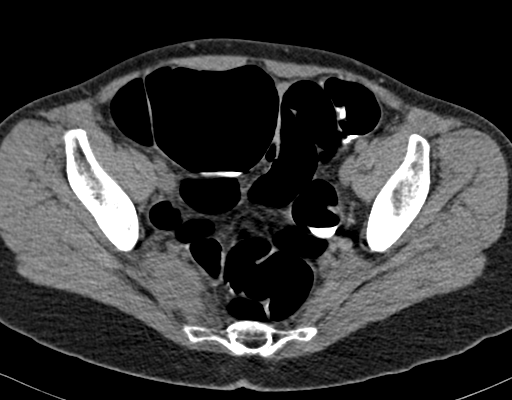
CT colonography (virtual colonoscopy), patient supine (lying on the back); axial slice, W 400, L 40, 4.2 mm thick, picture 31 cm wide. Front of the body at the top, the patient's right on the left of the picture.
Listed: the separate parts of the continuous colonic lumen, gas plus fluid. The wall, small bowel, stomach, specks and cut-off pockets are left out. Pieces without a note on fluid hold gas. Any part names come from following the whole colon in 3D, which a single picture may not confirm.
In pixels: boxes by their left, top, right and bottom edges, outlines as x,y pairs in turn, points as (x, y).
The slice lies about 10 cm below the top of the iliac crests. The open lumen of the colon shows in 8 places.
1. Colonic loop, on the patient's right: (l=113, t=81, r=150, b=142); 1.9 cm wide.
2. Colonic loop, near the midline: (l=146, t=67, r=277, b=175); 5.9 cm wide; a little fluid, tagged (480 HU), up to 4 mm deep, fluid at (l=222, t=169, r=239, b=175).
3. Colonic loop, on the patient's right: (l=151, t=203, r=177, b=227); 1.2 cm wide.
4. Colonic loop, on the patient's right: (l=181, t=179, r=237, b=210); 1.8 cm wide.
5. Colonic loop, near the midline: outline (252,242,262,242,267,246,264,253,251,259,256,267,273,255,280,254,301,261,310,270,311,280,305,295,291,311,280,317,273,316,271,295,254,296,243,287,236,289,227,277,230,257); 2.7 cm wide.
6. Colonic loop, near the midline: (l=233, t=301, r=263, b=318); 0.9 cm wide.
7. Colonic loop, on the patient's left: (l=293, t=182, r=336, b=235); 1.7 cm wide; fluid fills about 15%, tagged (950 HU), up to 7 mm deep, fluid at (l=310, t=224, r=336, b=235).
8. Colonic loop, on the patient's left: outline (330,79,359,86,372,96,378,115,370,129,362,133,346,134,344,132,342,124,348,124,350,121,347,106,344,103,337,105,326,89,326,82); 1.8 cm wide; gas, with bright residue at its wall.